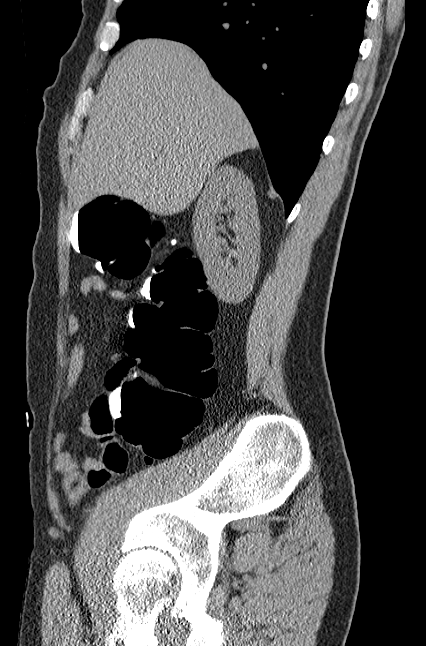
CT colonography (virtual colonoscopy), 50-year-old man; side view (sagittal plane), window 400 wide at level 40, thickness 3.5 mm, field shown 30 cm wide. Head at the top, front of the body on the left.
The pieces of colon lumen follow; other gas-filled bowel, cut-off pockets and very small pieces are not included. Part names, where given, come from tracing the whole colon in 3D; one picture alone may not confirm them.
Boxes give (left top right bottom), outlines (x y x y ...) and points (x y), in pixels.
Patient prone: fluid settles along the front wall.
The plane lies 7 cm right of the midline. 3 separate pieces of colon lumen.
1. Loop of colon: (70 196 149 278); 3.4 cm wide; 5% of it is fluid, contrast-tagged, about 1120 HU, up to 8 mm deep, fluid at (70 211 80 250).
2. Loop of colon: outline (139 378 151 390 201 401 200 421 174 438 180 442 179 447 168 455 148 454 142 442 128 441 117 430 116 422 125 414 115 417 110 409 110 397 117 389); 3.8 cm wide; 5% of it is fluid, tagged bright, near 1150 HU, up to 9 mm deep, fluid at (110 388 122 417).
3. Loop of colon: outline (182 251 188 254 179 261 193 258 204 278 205 286 194 285 194 293 209 293 216 305 210 329 186 323 174 328 199 332 200 337 209 338 210 350 206 353 212 356 211 364 197 372 206 374 214 370 215 384 210 395 202 397 173 388 141 367 141 356 132 354 126 345 130 331 137 329 129 323 135 309 145 305 157 310 166 304 162 298 146 297 142 292 146 281 163 273 167 269 164 263); 3.6 cm wide; a little fluid, contrast-tagged, about 980 HU, up to 8 mm deep, fluid at (142 277 152 298) and (129 314 136 327).